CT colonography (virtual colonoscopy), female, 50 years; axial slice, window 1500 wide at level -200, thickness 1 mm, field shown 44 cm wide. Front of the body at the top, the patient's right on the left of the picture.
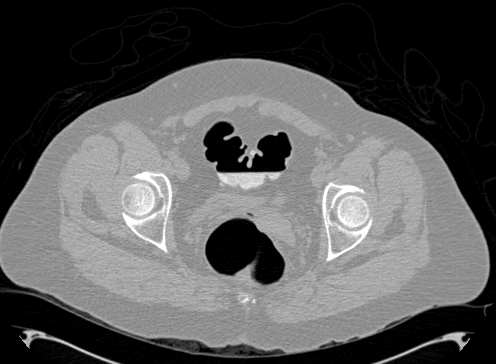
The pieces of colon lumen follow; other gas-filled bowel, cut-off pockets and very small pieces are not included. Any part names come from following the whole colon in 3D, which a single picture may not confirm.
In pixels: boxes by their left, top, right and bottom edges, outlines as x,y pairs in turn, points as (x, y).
The fluid lies against the posterior wall of the bowel, so the patient is supine.
Height: about 13 cm below the top of the iliac crests. The open lumen of the colon shows in 2 places.
Sigmoid colon, near the midline, at outline (220,122,232,127,232,131,222,137,224,141,238,137,241,143,238,147,242,149,246,146,237,161,241,163,247,157,245,166,249,169,256,154,263,156,258,148,259,141,268,135,284,133,290,149,283,159,281,173,274,179,266,178,260,185,247,189,222,183,217,173,218,161,207,158,208,147,204,144,207,133): 2.2 cm wide, fluid fills about 25%, contrast-tagged, about 290 HU, up to 18 mm deep, fluid at (l=217, t=170, r=281, b=189). Rectum, near the midline, at outline (234,219,251,222,270,240,283,261,281,275,276,280,263,283,256,279,257,255,232,274,219,272,210,263,206,245,211,234,223,223): 4.1 cm wide, filled with gas.